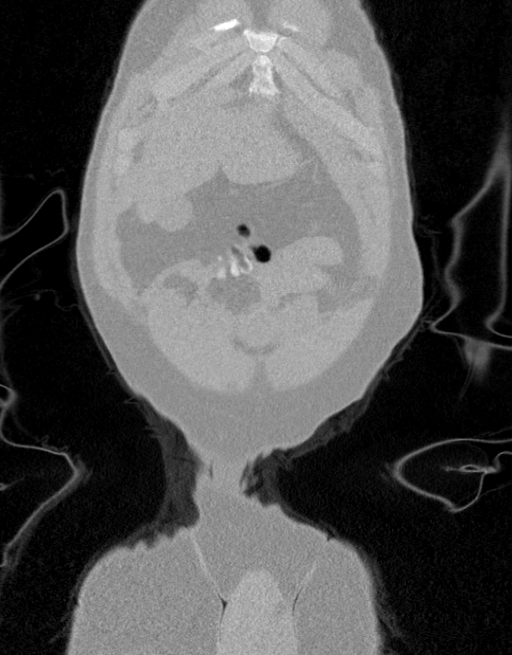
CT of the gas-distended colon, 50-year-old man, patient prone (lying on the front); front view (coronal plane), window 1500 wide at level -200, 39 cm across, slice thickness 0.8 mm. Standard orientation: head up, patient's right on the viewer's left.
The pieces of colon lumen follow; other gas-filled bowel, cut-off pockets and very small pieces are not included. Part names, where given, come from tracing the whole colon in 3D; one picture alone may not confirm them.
Pixels: a box is [left, top, right, bottom], an outline [x, y, x, y, ...], a point [x, y].
Colon lumen: 2 pieces.
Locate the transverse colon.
Near the midline, [228, 259, 252, 274], 1.2 cm wide, filled with fluid, near 170 HU; near the midline, [256, 248, 269, 260], 0.9 cm wide, gas-filled, no fluid.